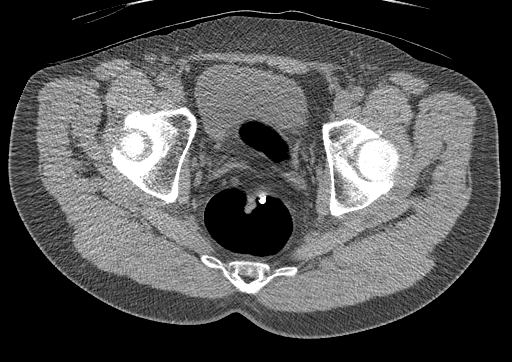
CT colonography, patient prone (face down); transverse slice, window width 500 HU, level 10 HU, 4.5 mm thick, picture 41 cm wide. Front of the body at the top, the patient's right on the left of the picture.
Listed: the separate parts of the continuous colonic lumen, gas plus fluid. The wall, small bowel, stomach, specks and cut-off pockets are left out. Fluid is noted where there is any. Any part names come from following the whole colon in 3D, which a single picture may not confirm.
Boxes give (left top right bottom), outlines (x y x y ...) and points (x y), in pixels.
Height: about 12 cm below the top of the iliac crests. The open lumen of the colon shows in 2 places.
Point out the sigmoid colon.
Near the midline, outline (254 126 265 128 280 141 281 145 283 146 283 152 280 156 278 155 276 157 268 153 263 146 258 147 255 144 246 140 247 138 245 137 243 132 244 130), 1.6 cm wide.
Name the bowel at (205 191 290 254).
Rectum, 3.4 cm wide.
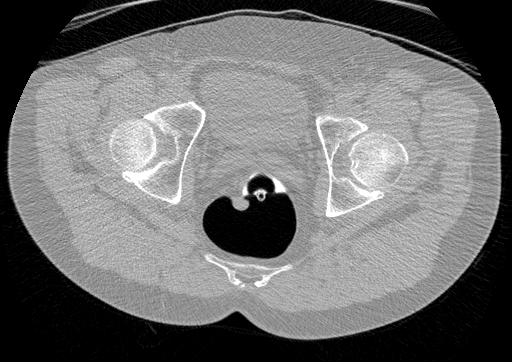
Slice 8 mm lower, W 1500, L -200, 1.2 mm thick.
The open lumen of the colon shows in one place.
1. Rectum, across the midline: outline (262 176 273 185 269 195 275 194 273 179 285 189 295 219 291 240 281 253 271 257 223 249 205 231 205 211 223 197 241 212 250 205 246 198 255 196 262 202 269 193 265 188 259 186 249 191 249 183); 4.4 cm wide; under 5% fluid, tagged bright, near 850 HU, up to 13 mm deep, fluid at (273 179 285 194).
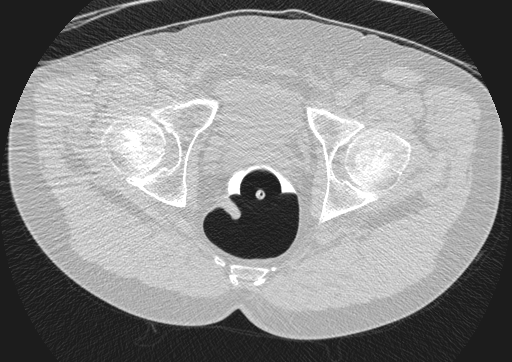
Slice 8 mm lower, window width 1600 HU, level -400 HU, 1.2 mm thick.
One piece of colon lumen.
1. Rectum, across the midline: (204 166 298 258); 4.7 cm wide; about 10% fluid, contrast-tagged, about 960 HU, fluid at outline (251 166 266 166 271 168 293 187 294 194 286 193 285 191 282 193 282 186 280 180 278 180 272 171 271 173 269 169 266 171 264 168 259 168 258 170 252 171 240 180 238 185 238 195 230 193 229 181 238 172 245 170).